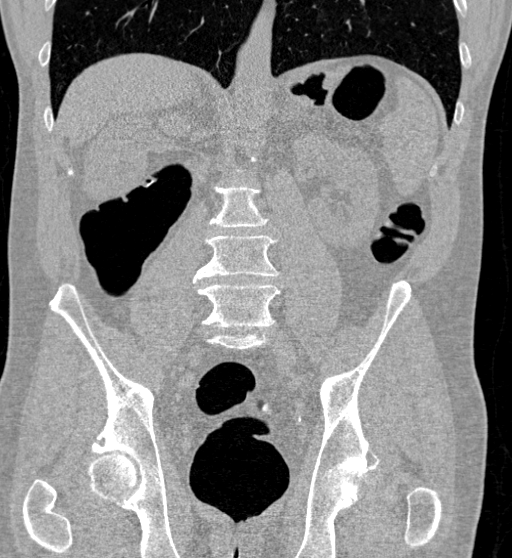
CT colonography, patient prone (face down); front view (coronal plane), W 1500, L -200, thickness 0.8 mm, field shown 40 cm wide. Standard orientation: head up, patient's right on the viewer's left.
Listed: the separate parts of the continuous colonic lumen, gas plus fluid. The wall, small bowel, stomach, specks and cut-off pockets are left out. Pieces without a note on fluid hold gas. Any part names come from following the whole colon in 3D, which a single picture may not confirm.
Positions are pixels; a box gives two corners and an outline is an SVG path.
6 separate pieces of colon lumen.
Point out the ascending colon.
On the patient's right, outline M175 165L189 174V198L162 240L141 263L132 285L121 294H111L101 285L86 254L80 231L82 217L93 210L98 212L99 206L109 201L120 198L127 203L126 196L133 189L147 188L157 181V173Z, 5.2 cm wide.
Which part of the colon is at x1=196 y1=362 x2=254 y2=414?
Upper rectum or lowest sigmoid colon, 3.2 cm wide.
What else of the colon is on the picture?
Rectum, near the midline, x1=190 y1=418 x2=288 y2=521, 6.2 cm wide.
Descending colon running into the splenic flexure, on the patient's left, x1=333 y1=67 x2=384 y2=119, 3.3 cm wide.
Descending colon, on the patient's left, outline M383 226L386 228L395 229L403 234L411 235L412 237L410 241L403 237L396 236L391 238L398 246L407 247L398 257L389 262L379 261L372 251L373 243L386 236L381 230V227Z, 1.8 cm wide.
Descending colon, on the patient's left, outline M408 204L415 205L419 208L420 217L424 223L419 233H417L413 228H406L396 224L390 218V215L395 214L399 207Z, 1.8 cm wide.